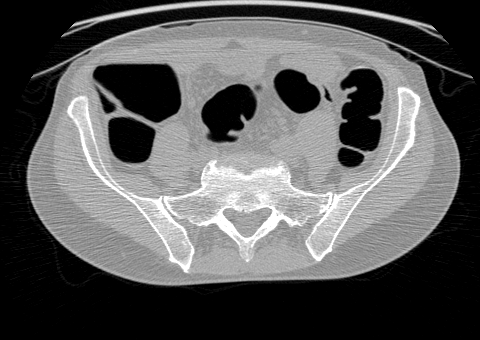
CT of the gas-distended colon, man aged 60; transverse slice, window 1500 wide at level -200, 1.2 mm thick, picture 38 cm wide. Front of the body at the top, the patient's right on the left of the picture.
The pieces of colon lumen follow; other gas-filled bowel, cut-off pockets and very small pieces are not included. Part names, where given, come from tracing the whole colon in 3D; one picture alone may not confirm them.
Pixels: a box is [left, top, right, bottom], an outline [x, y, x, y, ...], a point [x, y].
Patient prone (lying on the front): fluid settles along the anterior wall.
Level: about 4 cm below the iliac crests. Colon lumen: 7 pieces.
1. Cecum, on the patient's right: [94, 44, 180, 121]; 4.7 cm wide; 25% of it is fluid, not tagged, about 50 HU, up to 17 mm deep, fluid at [96, 44, 165, 65].
2. Cecum, on the patient's right: [100, 95, 114, 112]; 0.6 cm wide; gas only.
3. Cecum-ascending junction, on the patient's right: [109, 118, 154, 162]; 3.2 cm wide; gas only.
4. Sigmoid colon near the rectum, near the midline: [202, 85, 255, 140]; 2.8 cm wide; no fluid.
5. Sigmoid colon, on the patient's left: [275, 70, 319, 112]; 2.5 cm wide; filled with gas.
6. Junction of the sigmoid and descending colon, on the patient's left: [338, 148, 363, 166]; 1.2 cm wide; no fluid.
7. Sigmoid colon near the descending colon, on the patient's left: [339, 69, 382, 150]; 2.4 cm wide; gas only.